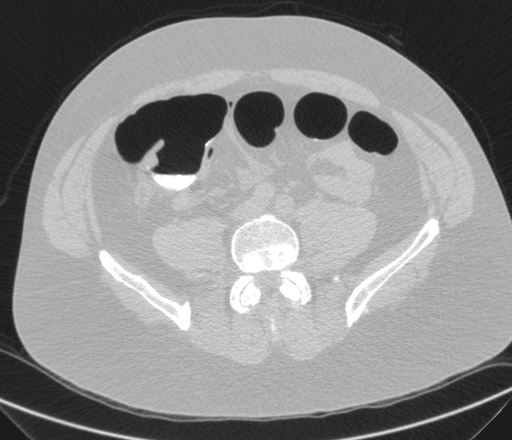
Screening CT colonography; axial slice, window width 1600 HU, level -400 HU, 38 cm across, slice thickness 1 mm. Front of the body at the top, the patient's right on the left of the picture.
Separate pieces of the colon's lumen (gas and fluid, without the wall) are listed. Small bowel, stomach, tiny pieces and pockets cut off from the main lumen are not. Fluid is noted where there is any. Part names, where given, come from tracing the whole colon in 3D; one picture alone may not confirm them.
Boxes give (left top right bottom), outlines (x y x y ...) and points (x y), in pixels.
Patient supine (lying on the back): fluid settles along the back wall.
Level: about 2 cm below the iliac crests. The open lumen of the colon shows in 4 places.
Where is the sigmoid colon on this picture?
Near the midline, (234 92 283 145), 3.2 cm wide; on the patient's left, (294 93 346 138), 3.2 cm wide.
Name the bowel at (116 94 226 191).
Cecum near the ascending colon, 4.0 cm wide, fluid fills about 10%, tagged bright, near 500 HU, up to 16 mm deep, fluid at (154 171 196 191).
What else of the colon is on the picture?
Junction of the sigmoid and descending colon, on the patient's left, (349 112 396 153), 2.4 cm wide.